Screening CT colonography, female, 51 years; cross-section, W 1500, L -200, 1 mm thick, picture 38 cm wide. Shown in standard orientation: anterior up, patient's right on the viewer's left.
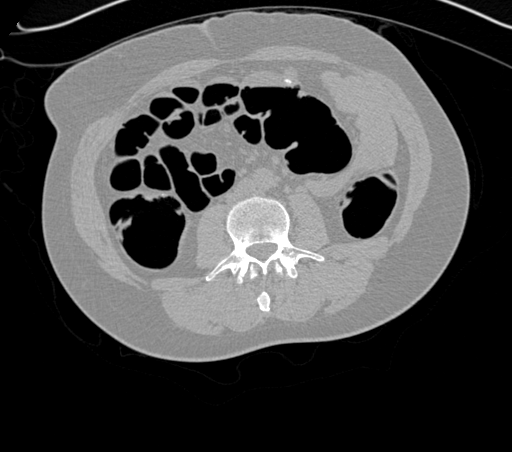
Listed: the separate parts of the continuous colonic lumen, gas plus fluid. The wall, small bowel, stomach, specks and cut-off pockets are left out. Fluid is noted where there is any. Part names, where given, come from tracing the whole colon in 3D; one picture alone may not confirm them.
Boxes give (left top right bottom), outlines (x y x y ...) and points (x y), in pixels.
Position: prone (lying on the front), as the fluid layers on the front side.
Height: about 4 cm above the iliac crests. 3 separate pieces of colon lumen.
1. Ascending colon, on the patient's right: (110 195 184 267); 3.8 cm wide.
2. Transverse colon, on the patient's left: outline (262 72 286 79 298 89 297 98 315 98 329 109 334 124 350 144 350 157 343 167 333 172 297 173 290 169 285 156 298 146 298 141 282 148 267 143 264 122 271 109 251 113 241 96 246 82); 3.7 cm wide; fluid fills about 10%, not tagged, about 30 HU, up to 13 mm deep, fluid at (245 72 293 88).
3. Descending colon, on the patient's left: (343 177 396 237); 3.1 cm wide.